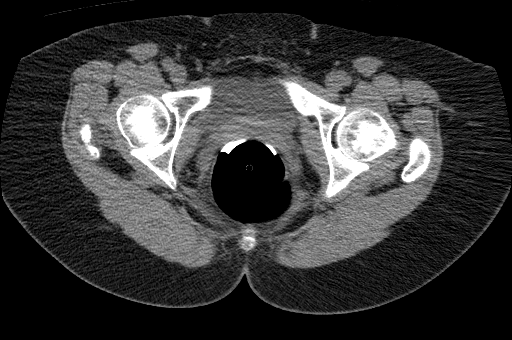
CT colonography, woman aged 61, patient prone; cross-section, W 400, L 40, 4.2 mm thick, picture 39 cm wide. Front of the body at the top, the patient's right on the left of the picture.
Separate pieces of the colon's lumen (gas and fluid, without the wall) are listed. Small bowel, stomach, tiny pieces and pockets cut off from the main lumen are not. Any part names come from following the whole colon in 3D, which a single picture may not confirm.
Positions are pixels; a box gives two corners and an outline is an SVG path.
The slice lies about 14 cm below the top of the iliac crests. Colon lumen: one piece.
1. Rectum, near the midline: x1=213 y1=143 x2=285 y2=218; 4.6 cm wide; gas-filled; some tagged residue lies along the wall.